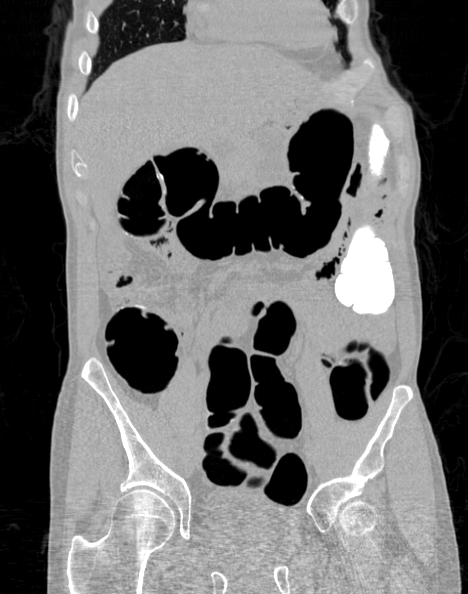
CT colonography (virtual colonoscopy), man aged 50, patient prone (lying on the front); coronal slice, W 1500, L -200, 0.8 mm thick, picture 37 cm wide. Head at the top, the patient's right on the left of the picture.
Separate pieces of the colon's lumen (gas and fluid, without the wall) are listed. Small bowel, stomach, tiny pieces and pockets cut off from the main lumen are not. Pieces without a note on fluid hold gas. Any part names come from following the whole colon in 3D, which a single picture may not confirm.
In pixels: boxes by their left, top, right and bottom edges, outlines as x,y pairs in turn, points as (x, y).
Colon lumen: 14 pieces.
1. Ascending colon, on the patient's right: (l=106, t=308, r=177, b=392); 4.8 cm wide; gas-filled; some tagged residue lies along the wall.
2. Hepatic flexure running into the ascending colon, on the patient's right: (l=118, t=161, r=164, b=235); 3.0 cm wide; gas-filled; some tagged residue lies along the wall.
3. Transverse colon running into the hepatic flexure, across the midline: outline (328,110,350,122,352,155,337,198,340,214,323,246,300,257,282,243,275,248,269,235,268,250,252,242,249,251,237,254,233,245,216,259,185,247,177,224,206,200,180,215,170,213,165,178,154,157,195,149,214,164,218,179,210,219,215,204,233,202,237,214,243,200,255,197,260,203,262,190,274,186,289,190,303,216,312,203,294,184,300,172,290,169,289,145,303,123); 4.7 cm wide.
4. Sigmoid colon, near the midline: outline (214,433,222,434,221,441,215,449,221,453,220,458,226,460,239,472,245,473,243,479,237,484,216,483,208,477,203,467,203,461,209,454,204,448,205,440,206,437); 1.9 cm wide.
5. Sigmoid colon, near the midline: (l=207, t=345, r=250, b=426); 3.2 cm wide.
6. Cecum, near the midline: outline (245,415,251,417,256,428,257,436,274,453,274,460,268,467,260,466,248,459,236,457,230,451,231,441,235,433,242,430,241,421); 2.3 cm wide.
7. Sigmoid colon, near the midline: outline (252,355,273,358,283,380,294,388,300,409,300,428,294,436,278,435,266,423,260,411,263,407,257,403,254,393,259,382,255,380,252,372); 2.9 cm wide.
8. Sigmoid colon, near the midline: (l=253, t=302, r=263, b=314); 0.5 cm wide.
9. Sigmoid colon, on the patient's left: (l=254, t=302, r=295, b=354); 2.6 cm wide.
10. Sigmoid colon, on the patient's left: (l=265, t=454, r=306, b=505); 2.8 cm wide.
11. Junction of the sigmoid and descending colon, on the patient's left: (l=330, t=363, r=367, b=419); 2.5 cm wide.
12. Descending colon, on the patient's left: (l=335, t=224, r=393, b=313); 3.9 cm wide; fluid-filled, almost no gas, contrast-tagged, about 1220 HU.
13. Descending colon near the left colic (splenic) flexure, on the patient's left: (l=368, t=125, r=388, b=175); 1.5 cm wide; fluid-filled, almost no gas, contrast-tagged, about 1620 HU.
14. Sigmoid colon, on the patient's left: outline (370,350,376,352,382,357,388,369,388,378,386,383,374,399,371,394,373,372,369,365,371,357); 1.2 cm wide.